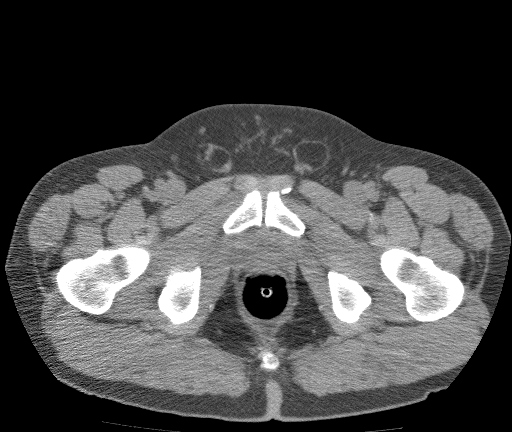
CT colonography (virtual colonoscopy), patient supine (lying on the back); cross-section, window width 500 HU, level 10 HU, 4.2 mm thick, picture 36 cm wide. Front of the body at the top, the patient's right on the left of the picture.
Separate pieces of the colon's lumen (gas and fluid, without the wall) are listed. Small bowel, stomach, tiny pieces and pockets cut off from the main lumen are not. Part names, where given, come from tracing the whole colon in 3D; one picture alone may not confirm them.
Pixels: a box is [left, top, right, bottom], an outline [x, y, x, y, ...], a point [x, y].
Level: about 16 cm below the iliac crests. One piece of colon lumen.
Rectum, near the midline, at outline [252, 282, 258, 283, 256, 287, 257, 293, 262, 299, 270, 299, 276, 292, 277, 286, 280, 287, 284, 294, 284, 302, 281, 308, 272, 315, 266, 316, 252, 311, 246, 303, 245, 299, 246, 290]: 1.2 cm wide, gas-filled, no fluid.